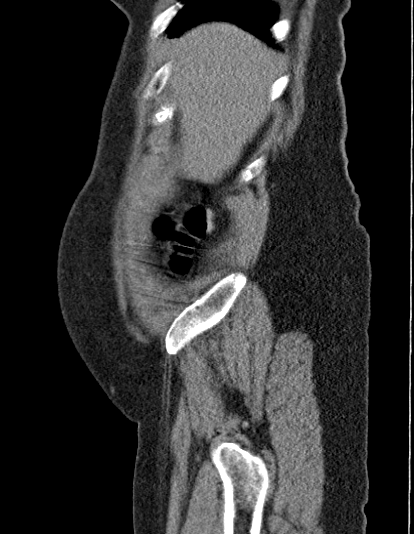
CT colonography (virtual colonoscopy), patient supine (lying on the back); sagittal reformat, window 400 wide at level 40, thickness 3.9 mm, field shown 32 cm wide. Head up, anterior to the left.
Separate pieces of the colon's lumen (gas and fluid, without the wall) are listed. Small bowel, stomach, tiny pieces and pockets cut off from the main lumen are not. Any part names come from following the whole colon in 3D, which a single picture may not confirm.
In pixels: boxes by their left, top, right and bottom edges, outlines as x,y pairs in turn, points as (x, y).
The plane lies 12 cm right of the midline. One piece of colon lumen.
Ascending colon at (l=191, t=211, r=211, b=232): 1.2 cm wide, about 35% fluid, about 130 HU, up to 6 mm deep, fluid at (l=204, t=211, r=211, b=230).